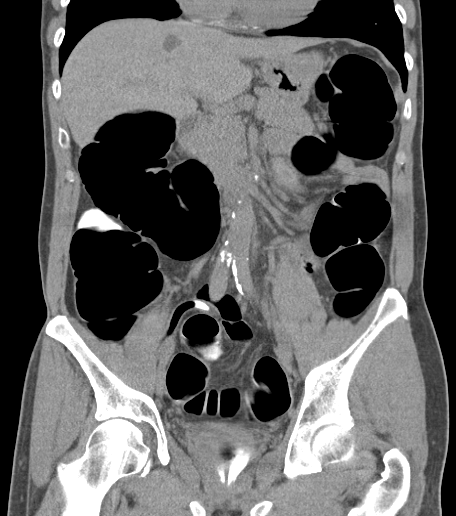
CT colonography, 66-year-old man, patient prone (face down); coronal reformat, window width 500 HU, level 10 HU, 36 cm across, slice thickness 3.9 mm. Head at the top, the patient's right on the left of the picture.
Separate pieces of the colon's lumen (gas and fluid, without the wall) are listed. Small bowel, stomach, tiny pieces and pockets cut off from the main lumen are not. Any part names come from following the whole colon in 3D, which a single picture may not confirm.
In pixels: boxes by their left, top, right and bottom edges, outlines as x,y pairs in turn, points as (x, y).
16 separate pieces of colon lumen.
Cecum near the ascending colon, on the patient's right, at (l=71, t=231, r=161, b=318): 5.3 cm wide, gas only. Transverse colon near the hepatic flexure, on the patient's right, at outline (145,114,169,118,173,138,166,151,151,161,164,160,164,166,150,165,138,171,152,175,166,172,166,188,184,214,192,208,175,185,174,171,178,166,188,161,203,166,217,192,214,240,189,259,169,255,155,239,143,233,143,226,133,229,120,212,108,212,96,204,81,176,79,165,81,157,86,156,84,149,102,141,96,138,108,123,123,116): 4.4 cm wide, gas only. Ascending colon, on the patient's right, at outline (90,211,101,212,109,220,116,224,118,228,102,228,98,225,89,225,85,227,80,226,80,220,87,212): 1.2 cm wide, fluid-filled, almost no gas, tagged (830 HU). Cecum, on the patient's right, at outline (126,317,133,318,129,327,120,336,106,338,99,336,91,328,91,326,94,324,111,324,119,319): 1.2 cm wide, gas only. Sigmoid colon, on the patient's right, at (l=167, t=354, r=205, b=397): 2.5 cm wide, no fluid. Cecum, on the patient's right, at (l=171, t=303, r=191, b=328): 0.5 cm wide, gas-filled, no fluid. Sigmoid colon, near the midline, at (l=184, t=315, r=217, b=338): 1.8 cm wide, gas-filled, no fluid. Sigmoid colon, on the patient's right, at (l=185, t=393, r=203, b=412): 0.9 cm wide, filled with gas. Sigmoid colon, near the midline, at (l=208, t=392, r=216, b=412): 0.7 cm wide, filled with gas. Sigmoid colon, near the midline, at (l=221, t=391, r=238, b=414): 1.4 cm wide, gas-filled, no fluid. Sigmoid colon, on the patient's left, at outline (265,357,274,360,283,373,289,402,286,409,281,413,266,418,259,418,255,412,263,411,259,401,275,398,275,393,272,388,255,373,257,363): 1.7 cm wide, gas only. Transverse colon, on the patient's left, at (l=294, t=138, r=332, b=171): 2.5 cm wide, no fluid. Descending colon, on the patient's left, at outline (360,185,372,185,383,195,382,200,389,208,385,225,370,240,363,241,357,235,356,242,347,245,340,243,329,253,319,254,312,244,311,233,320,209,329,204,347,212,348,209,335,198,348,194,349,186): 3.2 cm wide, filled with gas. Splenic flexure, on the patient's left, at (l=317, t=76, r=331, b=98): 1.1 cm wide, gas only. Descending colon near the sigmoid colon, on the patient's left, at (l=327, t=246, r=383, b=314): 3.1 cm wide, gas only. Descending colon running into the splenic flexure, on the patient's left, at (l=330, t=55, r=395, b=157): 3.8 cm wide, no fluid.